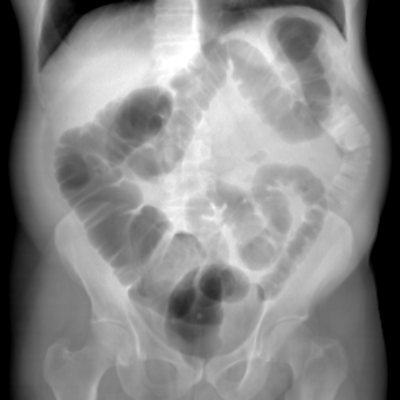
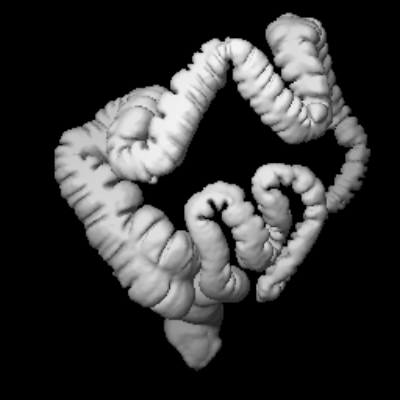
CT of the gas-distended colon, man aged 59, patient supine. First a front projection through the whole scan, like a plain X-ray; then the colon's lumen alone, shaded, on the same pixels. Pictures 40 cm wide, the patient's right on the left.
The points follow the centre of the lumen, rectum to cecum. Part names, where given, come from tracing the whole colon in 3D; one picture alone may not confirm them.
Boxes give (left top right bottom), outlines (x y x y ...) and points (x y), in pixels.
Rectum: (193 361), (184 322), (199 296), (205 289).
Rectosigmoid region: (205 289), (233 284), (219 286).
Sigmoid colon: (219 286), (213 263), (201 231), (205 198), (237 209), (252 242), (257 256), (276 230), (277 212), (264 184), (298 174), (318 201), (307 236), (285 268), (265 293), (277 278), (282 262).
Junction of the sigmoid and descending colon: (282 262), (305 234), (327 205), (341 193).
Descending colon: (341 193), (358 158), (342 124), (325 91), (312 60), (304 47).
Splenic flexure: (304 47), (297 30), (293 46).
Transverse colon: (293 46), (309 79), (316 118), (288 119), (265 94), (245 59), (213 62), (194 97), (174 130), (154 161), (127 158), (136 121), (144 111).
Right colic (hepatic) flexure: (144 111), (138 118), (109 139).
Ascending colon: (109 139), (75 159), (88 190), (112 220), (136 247), (148 262).
Upper cecum or lowest ascending colon: (148 262), (160 284).
Cecum: (160 284), (165 270).
Length along the centre, lowest rectum to cecum: 197 cm. It holds 2,100 mL of gas and 110 mL of fluid. The largest share of the fluid, 50 mL, is in the descending colon. The lumen is widest in the ascending colon (4.9 cm). Above the iliac crests, the splenic flexure rises 16 cm and the hepatic flexure 7 cm. A sigmoid loop reaches 2 cm above the iliac crests.